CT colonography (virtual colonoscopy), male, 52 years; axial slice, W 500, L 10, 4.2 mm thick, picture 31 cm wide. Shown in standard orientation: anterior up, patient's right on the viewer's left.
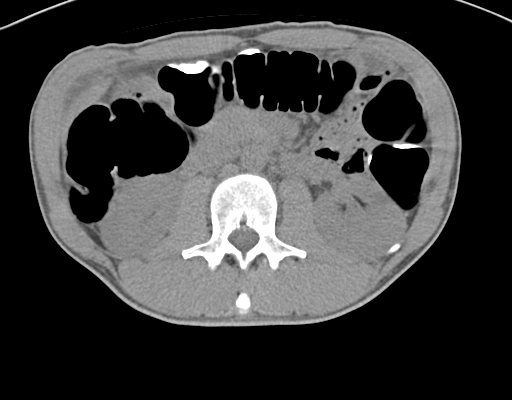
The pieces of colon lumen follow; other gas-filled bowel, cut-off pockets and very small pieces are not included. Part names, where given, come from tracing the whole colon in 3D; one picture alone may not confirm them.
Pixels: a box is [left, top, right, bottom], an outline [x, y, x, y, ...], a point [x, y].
The fluid lies against the anterior wall of the bowel, so the patient is prone.
Level: about 8 cm above the top of the iliac crests. The open lumen of the colon shows in 6 places.
1. Ascending colon near the hepatic flexure, on the patient's right: outline [120, 101, 134, 102, 143, 115, 146, 107, 158, 109, 184, 135, 187, 148, 179, 163, 168, 170, 144, 174, 135, 170, 122, 175, 120, 165, 114, 163, 107, 171, 111, 182, 109, 194, 102, 198, 104, 210, 99, 217, 89, 216, 85, 220, 74, 209, 73, 194, 82, 198, 101, 196, 68, 170, 70, 133, 78, 118, 95, 106, 105, 108, 106, 122, 113, 123, 119, 117, 114, 104]; 3.5 cm wide; gas only.
2. Hepatic flexure, on the patient's right: [159, 62, 212, 124]; 2.1 cm wide; fluid fills about 15%, tagged bright, near 670 HU, up to 8 mm deep, fluid at [170, 62, 204, 74].
3. Transverse colon, near the midline: [225, 65, 231, 96]; 0.5 cm wide; no fluid.
4. Transverse colon, on the patient's left: [235, 49, 352, 110]; 2.9 cm wide; under 5% fluid, tagged bright, near 670 HU, up to 4 mm deep, fluid at [240, 49, 258, 55].
5. Transverse colon, on the patient's left: [363, 82, 419, 138]; 2.6 cm wide; no fluid.
6. Descending colon, on the patient's left: [371, 143, 427, 189]; 2.8 cm wide; about 5% fluid, tagged bright, near 670 HU, up to 4 mm deep, fluid at [391, 143, 416, 149].